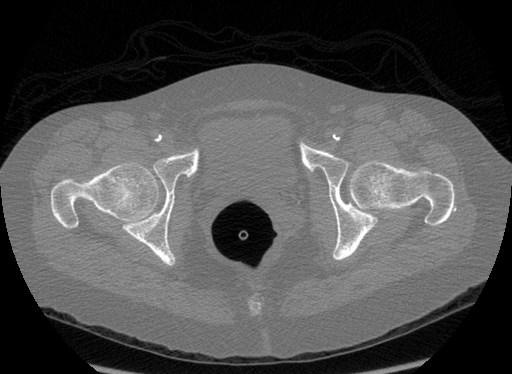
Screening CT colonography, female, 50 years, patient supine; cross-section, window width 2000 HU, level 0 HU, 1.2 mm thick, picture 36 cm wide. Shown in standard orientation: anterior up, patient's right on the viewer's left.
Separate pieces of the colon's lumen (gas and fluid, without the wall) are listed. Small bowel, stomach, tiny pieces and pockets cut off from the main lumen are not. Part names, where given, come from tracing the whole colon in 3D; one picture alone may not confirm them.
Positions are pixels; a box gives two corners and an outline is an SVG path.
The slice lies about 15 cm below the top of the iliac crests. One piece of colon lumen.
1. Rectum, near the midline: x1=212 y1=202 x2=275 y2=265; 3.9 cm wide; gas only.
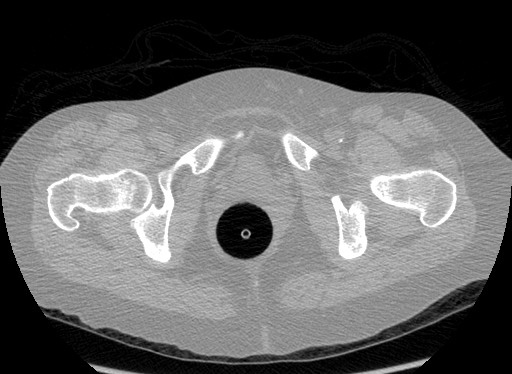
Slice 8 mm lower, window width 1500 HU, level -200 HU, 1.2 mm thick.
One piece of colon lumen.
1. Rectum, near the midline: x1=217 y1=204 x2=271 y2=257; 3.6 cm wide; filled with gas.
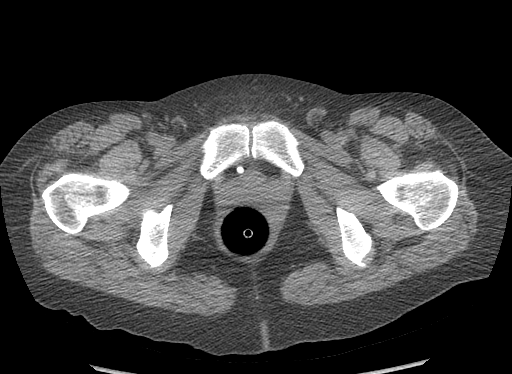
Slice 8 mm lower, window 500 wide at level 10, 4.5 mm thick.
The open lumen of the colon shows in one place.
1. Rectum, near the midline: x1=223 y1=210 x2=265 y2=251; 2.7 cm wide; gas only.